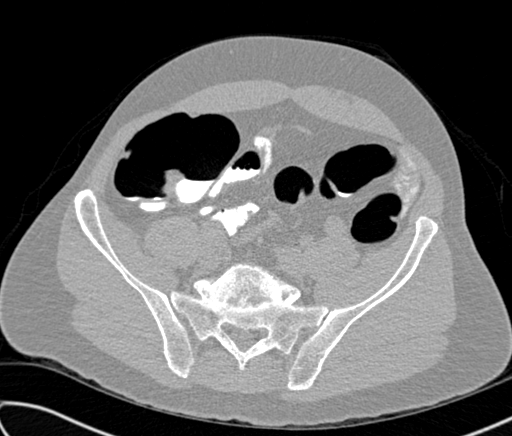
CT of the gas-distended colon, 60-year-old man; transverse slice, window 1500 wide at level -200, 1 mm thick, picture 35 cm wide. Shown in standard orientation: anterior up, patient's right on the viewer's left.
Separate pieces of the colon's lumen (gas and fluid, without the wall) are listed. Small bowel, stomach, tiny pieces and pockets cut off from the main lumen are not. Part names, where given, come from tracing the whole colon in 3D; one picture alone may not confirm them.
Pixels: a box is [left, top, right, bottom], an outline [x, y, x, y, ...], a point [x, y].
Position: supine (lying on the back), as the fluid layers on the posterior side.
The slice lies about 5 cm below the top of the iliac crests. 5 separate pieces of colon lumen.
Ascending colon near the cecum, on the patient's right, at [115, 113, 238, 210]: 4.0 cm wide, 10% of it is fluid, tagged (1000 HU), up to 18 mm deep, fluid at [182, 177, 211, 203] and [125, 195, 165, 210]. Sigmoid colon, near the midline, at [274, 167, 312, 202]: 1.8 cm wide, no fluid. Sigmoid colon, on the patient's left, at [320, 178, 334, 197]: 0.7 cm wide, no fluid. Sigmoid colon, on the patient's left, at [325, 145, 394, 192]: 2.7 cm wide, gas-filled; some tagged residue lies along the wall. Junction of the sigmoid and descending colon, on the patient's left, at [351, 194, 400, 242]: 2.3 cm wide, filled with gas.